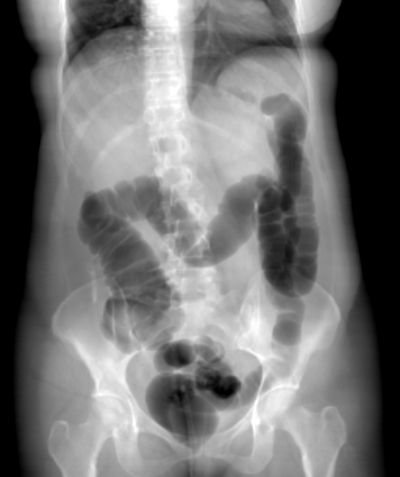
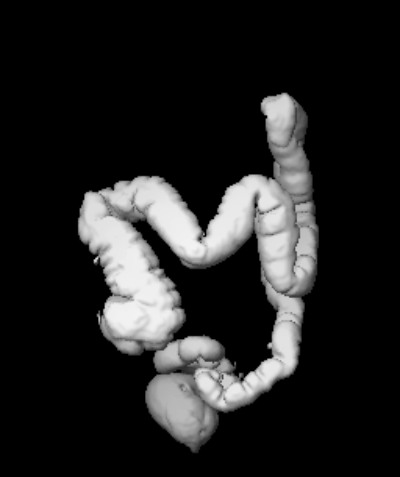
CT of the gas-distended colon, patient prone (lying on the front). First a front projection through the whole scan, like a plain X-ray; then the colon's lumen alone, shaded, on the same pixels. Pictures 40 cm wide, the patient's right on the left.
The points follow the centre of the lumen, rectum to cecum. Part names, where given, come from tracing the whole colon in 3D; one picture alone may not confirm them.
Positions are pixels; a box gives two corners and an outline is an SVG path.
Rectum: (x=196, y=447), (x=194, y=415), (x=181, y=391), (x=198, y=395).
Rectosigmoid region: (x=198, y=395), (x=220, y=375), (x=188, y=359).
Sigmoid colon: (x=188, y=359), (x=173, y=352), (x=180, y=348), (x=210, y=350), (x=206, y=350), (x=208, y=364), (x=224, y=387), (x=227, y=388), (x=205, y=382), (x=224, y=401), (x=257, y=385), (x=288, y=361), (x=288, y=335).
Junction of the sigmoid and descending colon: (x=288, y=335), (x=294, y=308), (x=277, y=281), (x=277, y=265).
Descending colon: (x=277, y=265), (x=269, y=233), (x=277, y=202), (x=288, y=167), (x=293, y=130), (x=292, y=126).
Splenic flexure: (x=292, y=126), (x=278, y=106), (x=282, y=123).
Transverse colon: (x=282, y=123), (x=288, y=153), (x=297, y=186), (x=300, y=222), (x=301, y=254), (x=296, y=281), (x=277, y=260), (x=277, y=220), (x=255, y=191), (x=235, y=220), (x=212, y=251), (x=183, y=241), (x=166, y=207), (x=138, y=196).
Hepatic flexure: (x=138, y=196), (x=104, y=210), (x=96, y=226).
Ascending colon: (x=96, y=226), (x=124, y=250).
Upper cecum or lowest ascending colon: (x=124, y=250), (x=145, y=282).
Cecum: (x=145, y=282), (x=149, y=315).
Length along the centre, lowest rectum to cecum: 173 cm. It holds 1,390 mL of gas and 50 mL of fluid. Widest in the cecum, 4.1 cm. The splenic flexure is 16 cm and the hepatic flexure 6 cm above the iliac crests.